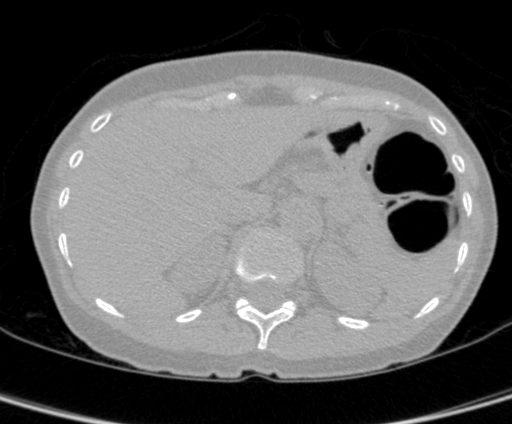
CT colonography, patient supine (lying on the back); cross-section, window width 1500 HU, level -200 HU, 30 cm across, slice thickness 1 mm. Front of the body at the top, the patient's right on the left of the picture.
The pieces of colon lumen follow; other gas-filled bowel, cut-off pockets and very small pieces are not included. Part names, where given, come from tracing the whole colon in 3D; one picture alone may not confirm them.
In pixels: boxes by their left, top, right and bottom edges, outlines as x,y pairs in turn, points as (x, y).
The slice lies about 16 cm above the top of the iliac crests. 2 separate pieces of colon lumen.
| Part | Side | Place | Width | Content |
| --- | --- | --- | --- | --- |
| splenic flexure | on the patient's left | (l=374, t=133, r=453, b=194) | 3.2 cm | no fluid |
| descending colon near the splenic flexure | on the patient's left | (l=388, t=201, r=446, b=251) | 2.8 cm | no fluid |